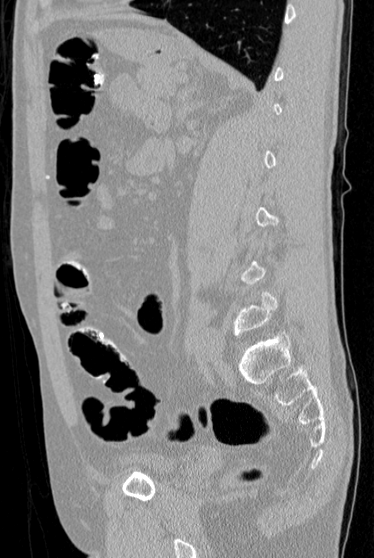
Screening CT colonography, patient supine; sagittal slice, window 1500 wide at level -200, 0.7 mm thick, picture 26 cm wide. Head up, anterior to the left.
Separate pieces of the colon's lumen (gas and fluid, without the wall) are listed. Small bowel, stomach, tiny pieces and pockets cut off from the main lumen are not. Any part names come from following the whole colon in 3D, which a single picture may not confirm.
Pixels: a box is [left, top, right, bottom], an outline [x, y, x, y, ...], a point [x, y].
The plane lies 3 cm left of the midline. Colon lumen: 7 pieces.
Transverse colon near the splenic flexure at outline [74, 38, 80, 39, 90, 48, 93, 43, 96, 51, 92, 54, 96, 58, 85, 65, 93, 75, 101, 74, 102, 81, 93, 83, 93, 87, 84, 82, 79, 84, 85, 92, 90, 91, 90, 95, 94, 97, 93, 104, 89, 112, 79, 114, 74, 124, 63, 128, 57, 121, 71, 116, 54, 112, 50, 89, 56, 85, 49, 82, 50, 67, 54, 60, 66, 65, 75, 63, 73, 58, 58, 53, 61, 44]: 2.2 cm wide, a little fluid, tagged bright, near 760 HU, up to 7 mm deep, fluid at [93, 74, 102, 83]. Transverse colon at [57, 138, 99, 196]: 2.5 cm wide, gas only. Sigmoid colon at [57, 264, 87, 287]: 1.4 cm wide, gas, with bright residue at its wall. Sigmoid colon at [61, 311, 84, 325]: 0.8 cm wide, no fluid. Sigmoid colon at outline [97, 331, 115, 346, 100, 343, 111, 348, 118, 360, 134, 371, 137, 385, 155, 399, 153, 416, 145, 422, 146, 431, 137, 435, 128, 431, 126, 439, 122, 440, 105, 440, 95, 433, 82, 408, 84, 401, 91, 397, 99, 401, 102, 404, 100, 424, 104, 427, 109, 423, 112, 408, 131, 410, 136, 404, 125, 398, 135, 390, 134, 386, 113, 391, 106, 385, 111, 376, 109, 371, 93, 375, 71, 350, 71, 336, 79, 333, 97, 343, 100, 341]: 2.1 cm wide, under 5% fluid, tagged bright, near 410 HU, fluid at [97, 331, 115, 346]. Sigmoid colon near the rectum at [172, 416, 193, 440]: 0.9 cm wide, no fluid. Upper rectum or lowest sigmoid colon at [211, 400, 265, 444]: 2.9 cm wide, no fluid.